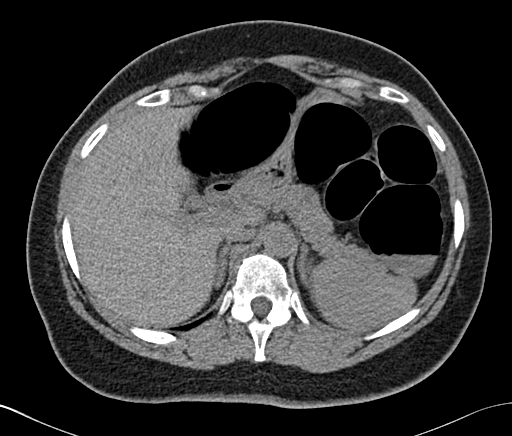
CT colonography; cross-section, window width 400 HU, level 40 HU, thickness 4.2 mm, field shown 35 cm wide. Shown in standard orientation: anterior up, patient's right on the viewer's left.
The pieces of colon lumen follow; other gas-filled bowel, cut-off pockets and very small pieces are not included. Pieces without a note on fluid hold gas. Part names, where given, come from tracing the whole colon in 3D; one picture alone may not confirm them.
Boxes give (left top right bottom), outlines (x y x y ...) and points (x y), in pixels.
Position: supine, as the fluid layers on the posterior side.
Height: about 17 cm above the top of the iliac crests. Colon lumen: 8 pieces.
Hepatic flexure, on the patient's right, at (185 139 206 170): 0.7 cm wide. Hepatic flexure, on the patient's right, at (193 128 214 169): 0.5 cm wide. Transverse colon running into the hepatic flexure, near the midline, at (199 84 288 170): 5.0 cm wide. Transverse colon near the hepatic flexure, near the midline, at (275 87 292 106): 0.6 cm wide. Transverse colon, on the patient's left, at (297 104 370 181): 3.8 cm wide. Sigmoid colon, on the patient's left, at (327 161 381 217): 2.7 cm wide. Descending colon near the left colic (splenic) flexure, on the patient's left, at (361 186 441 279): 4.8 cm wide, about 25% fluid, untagged (30 HU), up to 26 mm deep, fluid at (368 242 437 279). Sigmoid colon, on the patient's left, at (379 127 434 182): 3.4 cm wide.